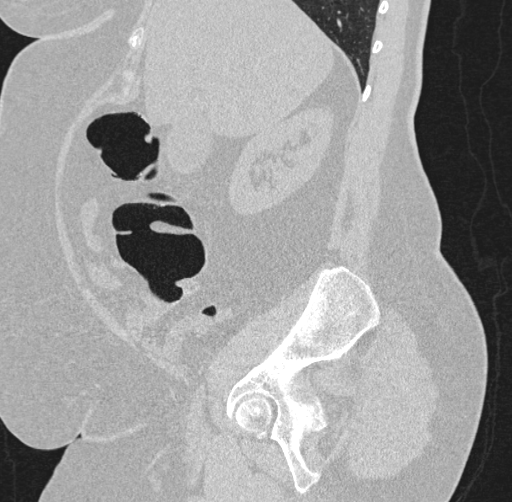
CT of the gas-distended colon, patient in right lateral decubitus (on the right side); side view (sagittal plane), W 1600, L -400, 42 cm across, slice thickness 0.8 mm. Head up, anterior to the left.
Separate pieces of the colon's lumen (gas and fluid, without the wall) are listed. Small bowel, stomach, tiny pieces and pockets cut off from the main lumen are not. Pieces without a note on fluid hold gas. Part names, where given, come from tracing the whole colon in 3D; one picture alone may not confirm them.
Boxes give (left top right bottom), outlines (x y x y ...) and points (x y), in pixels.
The plane lies 7 cm right of the midline. Colon lumen: 2 pieces.
1. Hepatic flexure: (87 113 158 179); 3.7 cm wide.
2. Cecum: outline (137 203 153 204 153 209 166 205 182 208 191 228 161 219 152 220 148 227 159 234 193 235 202 246 202 266 194 275 174 281 181 293 170 302 153 292 148 279 120 254 117 235 133 231 116 229 113 214 124 204); 4.0 cm wide.